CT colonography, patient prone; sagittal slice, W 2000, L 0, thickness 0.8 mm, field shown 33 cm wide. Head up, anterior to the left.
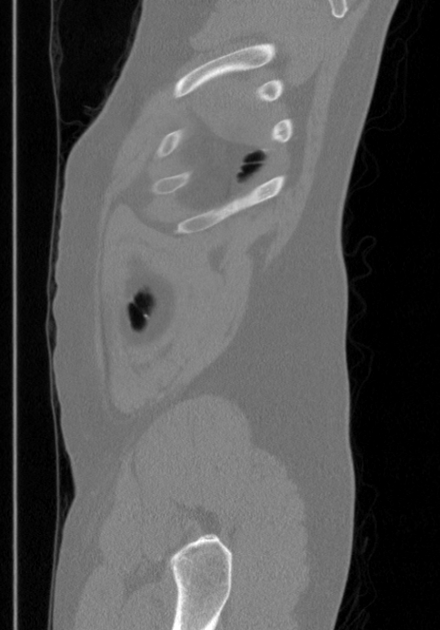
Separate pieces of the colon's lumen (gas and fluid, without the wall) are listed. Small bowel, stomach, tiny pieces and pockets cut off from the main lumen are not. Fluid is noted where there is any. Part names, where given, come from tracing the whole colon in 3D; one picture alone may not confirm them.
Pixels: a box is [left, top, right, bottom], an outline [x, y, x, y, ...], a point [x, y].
The plane lies 15 cm right of the midline. The open lumen of the colon shows in one place.
1. Colon: outline [140, 294, 143, 299, 147, 299, 145, 300, 145, 304, 147, 305, 139, 308, 143, 320, 139, 326, 134, 326, 130, 306, 131, 304, 135, 307, 138, 306, 136, 299]; 0.8 cm wide.